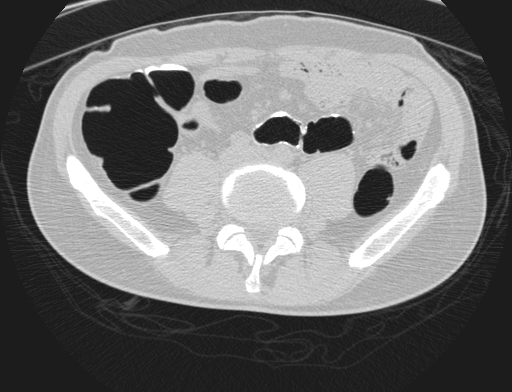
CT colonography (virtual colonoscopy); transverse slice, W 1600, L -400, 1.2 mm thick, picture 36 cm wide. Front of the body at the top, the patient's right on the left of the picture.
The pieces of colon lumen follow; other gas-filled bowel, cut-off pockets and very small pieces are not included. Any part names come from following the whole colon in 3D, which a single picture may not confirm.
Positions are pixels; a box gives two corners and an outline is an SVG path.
The fluid lies against the anterior wall of the bowel, so the patient is prone (lying on the front).
Height: about 2 cm below the iliac crests. Colon lumen: 3 pieces.
Cecum near the ascending colon, on the patient's right, at x1=82 y1=64 x2=193 y2=188: 4.9 cm wide, under 5% fluid, tagged bright, near 970 HU, fluid at x1=138 y1=64 x2=186 y2=74. Ascending colon near the cecum, on the patient's right, at x1=131 y1=185 x2=158 y2=200: 0.8 cm wide, filled with gas. Junction of the sigmoid and descending colon, on the patient's left, at x1=354 y1=169 x2=392 y2=215: 2.1 cm wide, filled with gas.